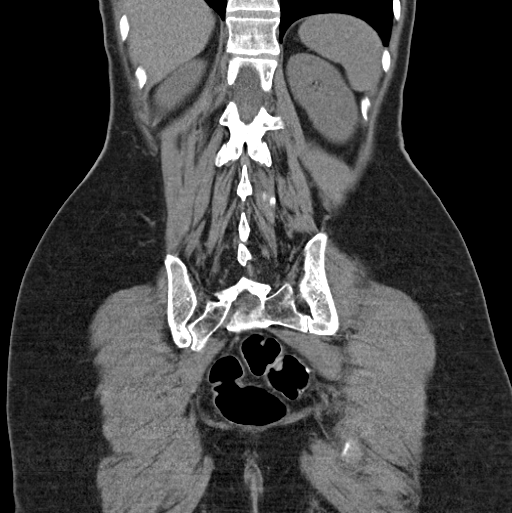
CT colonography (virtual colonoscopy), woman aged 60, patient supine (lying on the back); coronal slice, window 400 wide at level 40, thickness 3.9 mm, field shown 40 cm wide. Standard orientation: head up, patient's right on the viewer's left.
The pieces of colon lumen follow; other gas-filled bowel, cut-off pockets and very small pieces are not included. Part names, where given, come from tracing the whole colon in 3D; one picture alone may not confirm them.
In pixels: boxes by their left, top, right and bottom edges, outlines as x,y pairs in turn, points as (x, y).
Colon lumen: 4 pieces.
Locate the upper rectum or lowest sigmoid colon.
Near the midline, (l=210, t=357, r=240, b=381), 1.7 cm wide, gas only.
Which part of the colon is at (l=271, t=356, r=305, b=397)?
Sigmoid colon, 1.7 cm wide, gas-filled, no fluid.
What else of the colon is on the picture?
Rectum, near the midline, (l=216, t=382, r=283, b=423), 2.6 cm wide, gas only.
Sigmoid colon, near the midline, outline (256,336,258,337,257,344,263,348,267,345,269,340,273,340,278,346,278,351,272,360,266,362,260,374,253,372,243,350,245,342), 1.6 cm wide, filled with gas.